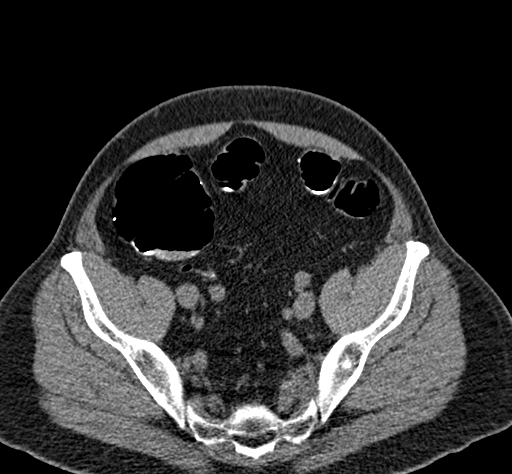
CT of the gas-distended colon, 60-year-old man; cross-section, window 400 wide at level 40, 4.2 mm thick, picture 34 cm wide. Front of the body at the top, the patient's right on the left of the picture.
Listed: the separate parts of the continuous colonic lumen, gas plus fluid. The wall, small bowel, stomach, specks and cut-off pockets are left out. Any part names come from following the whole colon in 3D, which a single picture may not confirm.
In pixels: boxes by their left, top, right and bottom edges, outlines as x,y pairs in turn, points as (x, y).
The fluid lies against the posterior wall of the bowel, so the patient is supine (face up).
The slice lies about 7 cm below the top of the iliac crests. 5 separate pieces of colon lumen.
| Part | Side | Place | Width | Content |
| --- | --- | --- | --- | --- |
| loop of colon | on the patient's right | (l=115, t=156, r=212, b=258) | 4.3 cm | about 5% fluid, not tagged, about 100 HU, up to 8 mm deep, fluid at (l=142, t=247, r=199, b=258) |
| loop of colon | near the midline | (l=213, t=140, r=262, b=179) | 1.8 cm | no fluid |
| loop of colon | on the patient's left | (l=302, t=154, r=338, b=189) | 1.9 cm | gas-filled; some tagged residue lies along the wall |
| loop of colon | on the patient's left | (l=336, t=186, r=348, b=205) | 0.5 cm | gas-filled, no fluid |
| loop of colon | on the patient's left | outline (370,182,375,188,376,200,374,202,369,202,365,206,364,212,362,214,353,214,349,212,345,206,347,202,356,193,358,188,360,190,370,192,372,190) | 1.2 cm | gas-filled, no fluid |
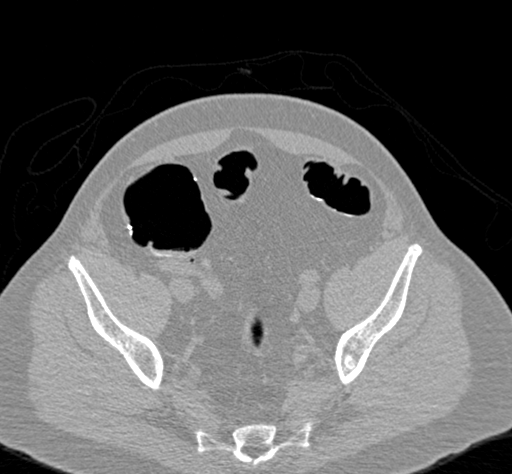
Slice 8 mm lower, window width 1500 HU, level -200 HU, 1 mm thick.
The open lumen of the colon shows in 3 places.
| Part | Side | Place | Width | Content |
| --- | --- | --- | --- | --- |
| loop of colon | on the patient's right | (l=124, t=164, r=210, b=258) | 4.8 cm | about 5% fluid, up to 8 mm deep, fluid at (l=152, t=247, r=194, b=258) |
| loop of colon | near the midline | outline (242,151,249,153,256,164,252,169,248,166,244,168,243,175,248,182,244,191,235,198,229,198,227,196,232,196,233,193,226,188,216,186,214,175,223,168,219,163,222,158,233,152) | 1.6 cm | no fluid |
| loop of colon | on the patient's left | outline (308,162,325,163,331,167,337,179,343,176,341,179,343,186,351,178,358,180,359,185,367,189,368,209,359,214,345,212,329,205,324,198,311,193,309,182,304,179,304,175,310,168,308,164,304,167) | 2.0 cm | gas-filled; some tagged residue lies along the wall |
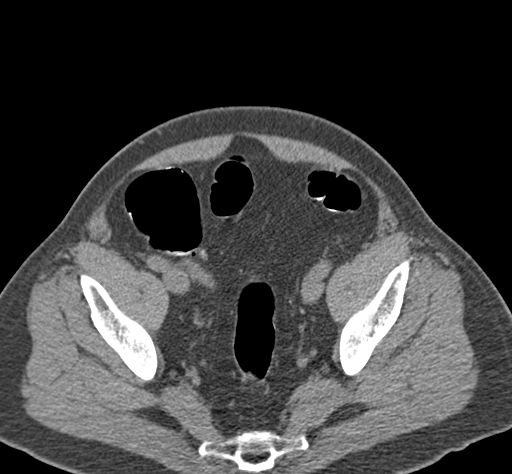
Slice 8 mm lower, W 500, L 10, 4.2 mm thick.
The open lumen of the colon shows in 4 places.
| Part | Side | Place | Width | Content |
| --- | --- | --- | --- | --- |
| loop of colon | on the patient's right | (l=126, t=170, r=199, b=255) | 4.3 cm | a little fluid, near 110 HU, up to 5 mm deep, fluid at (l=166, t=248, r=192, b=255) |
| loop of colon | near the midline | (l=212, t=162, r=251, b=214) | 2.1 cm | gas-filled, no fluid |
| loop of colon | near the midline | (l=236, t=284, r=272, b=375) | 2.4 cm | filled with gas |
| loop of colon | on the patient's left | (l=309, t=173, r=358, b=208) | 1.8 cm | gas only |